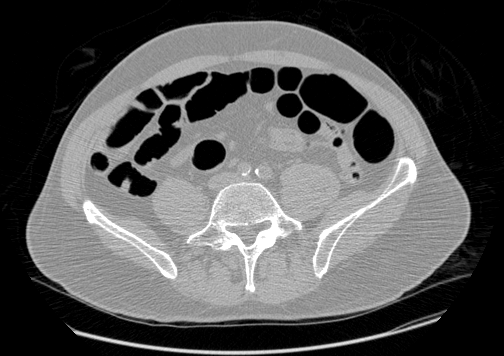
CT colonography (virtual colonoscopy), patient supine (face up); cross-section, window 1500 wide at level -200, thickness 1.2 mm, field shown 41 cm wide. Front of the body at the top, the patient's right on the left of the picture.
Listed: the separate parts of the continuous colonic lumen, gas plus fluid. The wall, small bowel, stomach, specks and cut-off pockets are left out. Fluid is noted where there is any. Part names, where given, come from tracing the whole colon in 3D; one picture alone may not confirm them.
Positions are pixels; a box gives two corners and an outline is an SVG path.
Height: about 2 cm below the top of the iliac crests. Colon lumen: 2 pieces.
1. Loop of colon, on the patient's left: x1=300 y1=74 x2=366 y2=122; 3.3 cm wide.
2. Loop of colon, on the patient's left: x1=353 y1=111 x2=393 y2=162; 3.1 cm wide.